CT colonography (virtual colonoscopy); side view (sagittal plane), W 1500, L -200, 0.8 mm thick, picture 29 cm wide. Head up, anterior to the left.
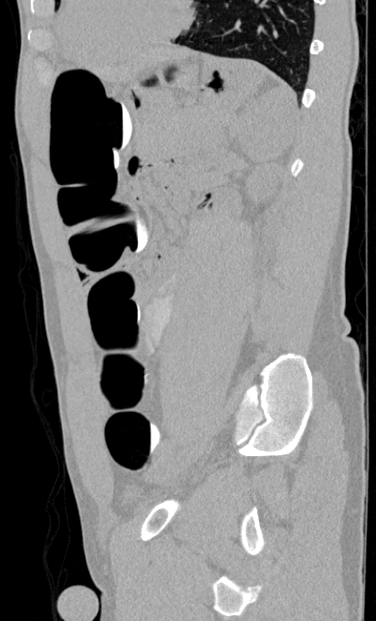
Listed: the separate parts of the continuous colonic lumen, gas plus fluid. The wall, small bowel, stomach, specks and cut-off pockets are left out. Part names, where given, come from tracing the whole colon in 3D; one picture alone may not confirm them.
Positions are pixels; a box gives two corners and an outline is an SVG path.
Position: supine (face up), as the fluid layers on the posterior side.
The plane lies 5 cm left of the midline. The open lumen of the colon shows in 5 places.
Transverse colon at x1=50 y1=69 x2=131 y2=225: 5.3 cm wide, fluid fills about 5%, tagged bright, near 850 HU, up to 9 mm deep, fluid at x1=120 y1=105 x2=131 y2=147 and x1=113 y1=151 x2=118 y2=168. Transverse colon at outline M137 210L146 220L148 229L146 242L141 249L132 250L126 245L118 259L102 270H92L85 263L76 261L69 244L72 236L93 233L119 224L132 225L136 231Z: 2.9 cm wide, about 15% fluid, contrast-tagged, about 690 HU, up to 11 mm deep, fluid at x1=135 y1=210 x2=148 y2=250. Sigmoid colon at x1=88 y1=272 x2=137 y2=348: 3.5 cm wide, gas-filled; some tagged residue lies along the wall. Sigmoid colon at x1=101 y1=354 x2=143 y2=408: 3.2 cm wide, gas-filled, no fluid. Sigmoid colon at x1=105 y1=412 x2=159 y2=469: 3.7 cm wide, 10% of it is fluid, tagged (720 HU), up to 8 mm deep, fluid at x1=149 y1=421 x2=159 y2=453.